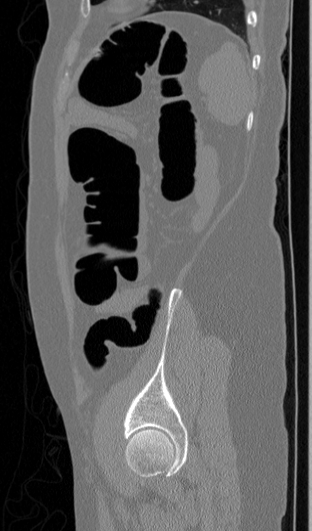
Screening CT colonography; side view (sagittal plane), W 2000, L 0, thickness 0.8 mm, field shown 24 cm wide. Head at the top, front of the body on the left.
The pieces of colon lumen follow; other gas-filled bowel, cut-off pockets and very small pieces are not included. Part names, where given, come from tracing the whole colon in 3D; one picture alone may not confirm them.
Positions are pixels; a box gives two corners and an outline is an SVG path.
Position: supine (face up), as the fluid layers on the back side.
The plane lies 9 cm left of the midline. Colon lumen: 7 pieces.
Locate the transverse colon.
x1=68 y1=128 x2=150 y2=250, 3.8 cm wide, about 10% fluid, not tagged, about 10 HU, up to 13 mm deep, fluid at x1=135 y1=178 x2=150 y2=250; outline M94 254L103 255L101 259L105 262L128 258L148 260L151 267L141 271L143 276L127 279L115 264L112 268L115 273V289L101 302L89 304L84 302L76 292L75 275L84 269L77 267V262Z, 2.9 cm wide, fluid fills about 10%, untagged (20 HU), up to 12 mm deep, fluid at x1=137 y1=260 x2=151 y2=276; splenic flexure running into the transverse colon, outline M140 21L163 27L164 32L154 60L151 64L144 62L142 74L134 72L140 82L139 93L128 101L113 105L88 100L79 90V81L88 63L92 59L98 60L104 53L102 44L106 40L118 44L110 37L113 33L125 32V28L130 29L131 24Z, 3.8 cm wide, gas-filled, no fluid.
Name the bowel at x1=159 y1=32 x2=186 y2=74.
Descending colon running into the splenic flexure, 1.9 cm wide, no fluid.
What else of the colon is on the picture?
Junction of the sigmoid and descending colon, outline M152 291H156L155 294L158 295V307L155 309L148 338L141 344L131 346L118 345L110 339H105L102 343L107 349L103 357L104 361L101 365L94 366L84 349L90 327L101 319L120 317L128 322L132 332L135 333L137 326L133 312L138 307L150 304V296L154 294Z, 2.0 cm wide, gas-filled, no fluid.
Descending colon, x1=159 y1=100 x2=195 y2=200, 2.8 cm wide, filled with gas.
Descending colon near the splenic flexure, x1=162 y1=79 x2=181 y2=96, 1.4 cm wide, gas only.